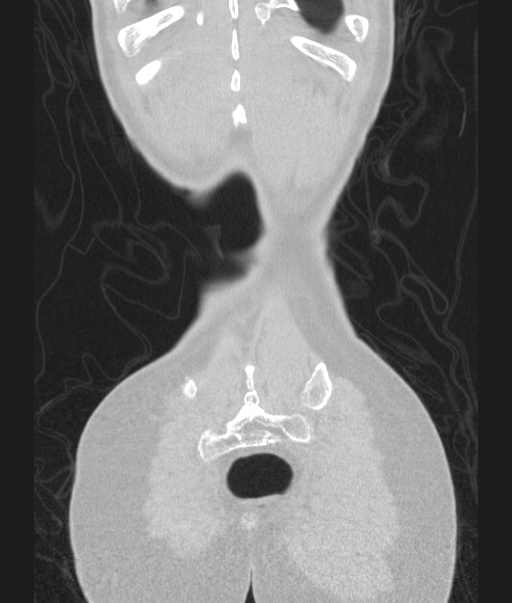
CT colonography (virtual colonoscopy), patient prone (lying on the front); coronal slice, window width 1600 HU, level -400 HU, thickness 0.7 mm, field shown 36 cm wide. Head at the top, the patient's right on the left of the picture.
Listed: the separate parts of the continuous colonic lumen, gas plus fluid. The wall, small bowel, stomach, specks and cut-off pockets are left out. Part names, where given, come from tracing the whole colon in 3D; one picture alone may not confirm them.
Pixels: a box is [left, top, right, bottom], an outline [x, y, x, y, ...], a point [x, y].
One piece of colon lumen.
Colon, near the midline, at [228, 454, 291, 496]: 2.8 cm wide, filled with gas.